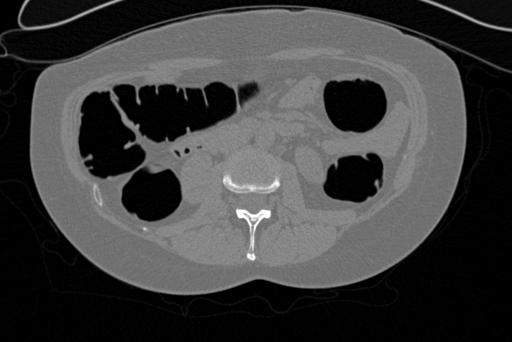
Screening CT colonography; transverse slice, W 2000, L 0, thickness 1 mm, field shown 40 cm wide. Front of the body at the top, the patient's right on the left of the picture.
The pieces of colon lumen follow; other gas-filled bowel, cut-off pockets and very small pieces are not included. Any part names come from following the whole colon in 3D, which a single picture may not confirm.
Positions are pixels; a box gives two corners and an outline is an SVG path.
Position: prone (lying on the front), as the fluid layers on the front side.
The slice lies about 6 cm above the top of the iliac crests. Colon lumen: 6 pieces.
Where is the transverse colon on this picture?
Transverse colon running into the right colic (hepatic) flexure, on the patient's right, outline M94 92L109 93V100L121 122L133 133L134 139H129L122 148L126 150L137 145L144 153L143 160L131 170L101 177L89 170L94 168L92 165L85 164L93 159V155L88 153L83 156L80 151L79 136L84 114L81 109L85 99Z, 3.5 cm wide, gas-filled, no fluid; on the patient's right, outline M215 82L232 89L234 111L202 128L191 130L187 125L185 132L173 140L165 136L156 141L142 134L140 124L128 117L114 91L119 85L132 86L139 106V90L145 86H154L157 95L159 86L172 85L177 93L182 90L186 101L187 88L199 89L207 107L204 88Z, 3.5 cm wide, gas-filled, no fluid; near the midline, x1=239 y1=85 x2=256 y2=101, 0.8 cm wide, filled with gas; on the patient's left, x1=324 y1=73 x2=385 y2=131, 4.4 cm wide, about 10% fluid, not tagged, about 0 HU, up to 8 mm deep, fluid at x1=334 y1=73 x2=373 y2=82.
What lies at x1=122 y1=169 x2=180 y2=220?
Ascending colon near the right colic (hepatic) flexure, 3.6 cm wide, gas-filled, no fluid.
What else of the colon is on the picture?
Descending colon, on the patient's left, x1=324 y1=154 x2=382 y2=201, 3.1 cm wide, no fluid.